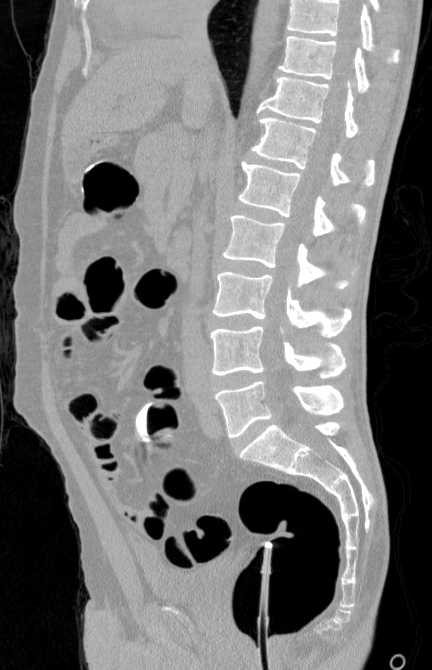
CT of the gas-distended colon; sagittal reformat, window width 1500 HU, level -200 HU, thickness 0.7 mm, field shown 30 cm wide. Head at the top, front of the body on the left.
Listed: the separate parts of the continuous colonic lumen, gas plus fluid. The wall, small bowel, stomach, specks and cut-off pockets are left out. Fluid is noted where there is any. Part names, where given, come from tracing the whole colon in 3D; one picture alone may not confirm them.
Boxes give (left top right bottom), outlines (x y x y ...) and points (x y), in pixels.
Position: prone (face down), as the fluid layers on the anterior side.
The plane lies in the midline. 5 separate pieces of colon lumen.
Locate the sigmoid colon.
Outline (148 403 151 405 149 407 150 408 164 409 167 406 171 407 175 414 176 426 168 425 161 427 152 433 148 433 146 436 147 439 145 439 143 435 138 433 137 416 141 409), 1.8 cm wide, fluid fills about 35%, contrast-tagged, about 1290 HU, up to 11 mm deep, fluid at (137 403 151 439); (164 469 192 499), 1.7 cm wide.
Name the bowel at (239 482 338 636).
Rectum near the sigmoid colon, 4.5 cm wide.
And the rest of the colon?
Transverse colon, (83 163 138 211), 3.1 cm wide, gas, with bright residue at its wall.
Rectum, outline (261 548 262 555 258 571 260 574 258 611 255 620 256 642 249 634 238 627 234 617 233 599 236 582 240 574 247 568), 1.8 cm wide.